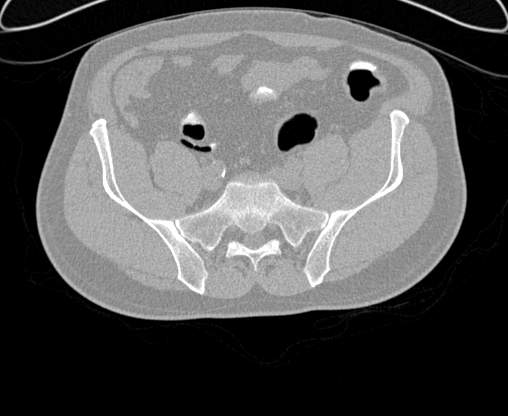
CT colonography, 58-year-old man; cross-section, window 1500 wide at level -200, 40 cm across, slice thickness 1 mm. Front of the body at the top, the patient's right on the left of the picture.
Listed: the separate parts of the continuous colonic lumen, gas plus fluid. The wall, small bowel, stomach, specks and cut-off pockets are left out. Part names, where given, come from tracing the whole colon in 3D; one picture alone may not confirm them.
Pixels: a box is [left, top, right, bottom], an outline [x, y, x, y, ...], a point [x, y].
Patient prone (lying on the front): fluid settles along the anterior wall.
The slice lies about 6 cm below the iliac crests. The open lumen of the colon shows in 2 places.
| Part | Side | Place | Width | Content |
| --- | --- | --- | --- | --- |
| sigmoid colon | on the patient's left | [278, 114, 316, 150] | 2.1 cm | no fluid |
| sigmoid colon | on the patient's left | [348, 62, 378, 100] | 1.9 cm | about 20% fluid, tagged (580 HU), up to 8 mm deep, fluid at [351, 62, 373, 71] |